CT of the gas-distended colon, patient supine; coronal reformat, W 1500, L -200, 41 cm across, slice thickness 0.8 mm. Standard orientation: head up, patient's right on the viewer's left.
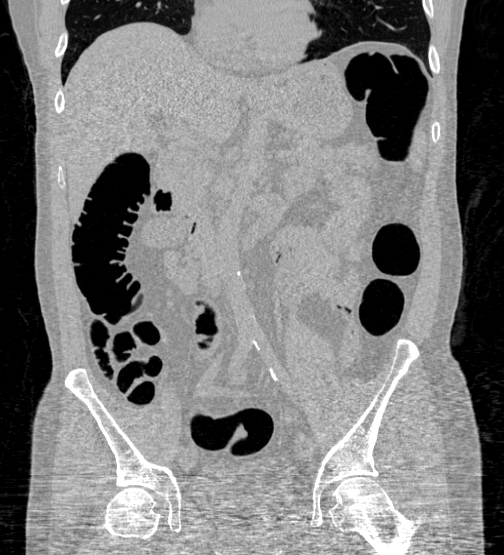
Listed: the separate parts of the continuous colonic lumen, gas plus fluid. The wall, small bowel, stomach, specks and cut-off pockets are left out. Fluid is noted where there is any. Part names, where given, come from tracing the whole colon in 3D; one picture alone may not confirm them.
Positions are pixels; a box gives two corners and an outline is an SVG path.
The open lumen of the colon shows in 8 places.
Loop of colon, on the patient's right, at outline M128 153L147 163L149 193L141 194L137 210L126 208L137 217L122 220L131 227L127 236L116 234L127 241L124 251H116L124 257L108 261L125 268L116 283L130 274L125 289L139 284L130 310L111 323L106 312L91 309L77 283L74 267L81 263L73 260V232L82 225L81 214L88 213L84 206L93 199L92 186Z: 3.7 cm wide. Loop of colon, on the patient's right, at x1=140 y1=218 x2=186 y2=248: 2.4 cm wide, filled with fluid, not tagged, about 50 HU. Loop of colon, on the patient's right, at x1=165 y1=252 x2=180 y2=265: 1.1 cm wide, fluid-filled, almost no gas, not tagged, about 80 HU. Loop of colon, near the midline, at x1=191 y1=409 x2=272 y2=455: 2.5 cm wide. Loop of colon, near the midline, at x1=262 y1=482 x2=286 y2=488: 0.5 cm wide, part gas, part fluid. Loop of colon, on the patient's left, at outline M376 53L389 61L396 74L399 71L392 56L414 59L426 80L424 103L403 159H387L380 152L378 141L386 138L375 136L366 119L372 90L366 88L364 97L357 99L347 86L345 71L350 61L361 54L370 57Z: 4.3 cm wide. Loop of colon, on the patient's left, at x1=359 y1=279 x2=403 y2=335: 3.3 cm wide. Loop of colon, on the patient's left, at x1=372 y1=223 x2=419 y2=274: 3.7 cm wide.